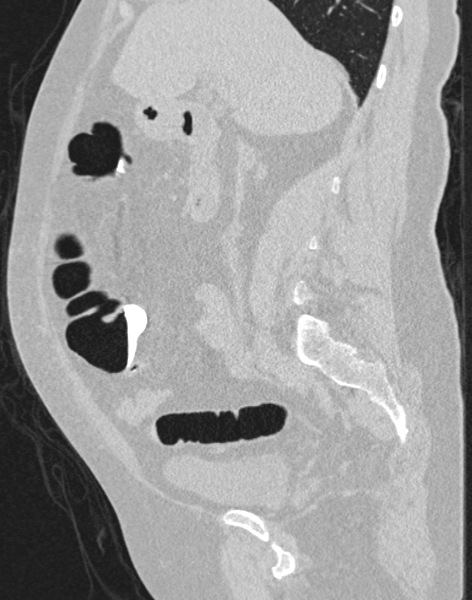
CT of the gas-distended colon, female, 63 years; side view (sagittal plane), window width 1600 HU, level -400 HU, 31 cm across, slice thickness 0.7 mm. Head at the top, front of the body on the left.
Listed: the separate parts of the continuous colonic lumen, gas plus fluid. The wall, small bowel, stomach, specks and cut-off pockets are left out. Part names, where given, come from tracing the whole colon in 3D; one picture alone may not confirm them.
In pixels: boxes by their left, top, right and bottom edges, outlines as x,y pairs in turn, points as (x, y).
The fluid lies against the back wall of the bowel, so the patient is supine (lying on the back).
The plane lies 4 cm right of the midline. The open lumen of the colon shows in 5 places.
Transverse colon at (l=53, t=263, r=88, b=297): 2.0 cm wide, gas only. Transverse colon at (l=57, t=237, r=80, b=258): 1.3 cm wide, gas only. Transverse colon at (l=66, t=292, r=145, b=372): 3.0 cm wide, 20% of it is fluid, contrast-tagged, about 1130 HU, up to 14 mm deep, fluid at (l=124, t=304, r=145, b=366). Right colic (hepatic) flexure at (l=69, t=123, r=122, b=176): 2.7 cm wide, a little fluid, tagged bright, near 920 HU, up to 5 mm deep, fluid at (l=115, t=163, r=122, b=171). Sigmoid colon at (l=156, t=404, r=285, b=443): 2.0 cm wide, filled with gas.